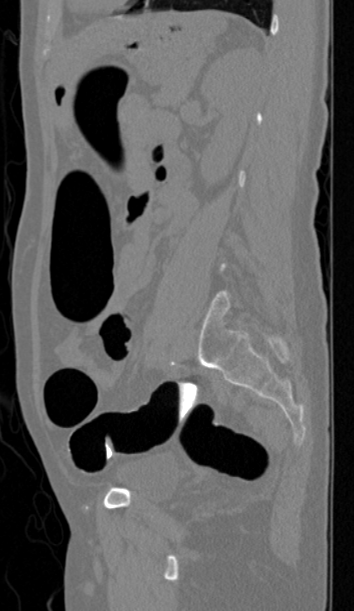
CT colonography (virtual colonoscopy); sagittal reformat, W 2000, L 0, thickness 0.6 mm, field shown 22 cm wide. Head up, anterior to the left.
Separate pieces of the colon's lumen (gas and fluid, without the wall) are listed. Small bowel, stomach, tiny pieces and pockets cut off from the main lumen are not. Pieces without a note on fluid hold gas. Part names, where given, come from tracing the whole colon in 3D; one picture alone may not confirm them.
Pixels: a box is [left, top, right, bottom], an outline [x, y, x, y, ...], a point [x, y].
The fluid lies against the back wall of the bowel, so the patient is supine (face up).
The plane lies 4 cm left of the midline. Colon lumen: 5 pieces.
Sigmoid colon at [44, 369, 96, 426]: 3.1 cm wide. Transverse colon at [50, 171, 113, 321]: 3.8 cm wide. Sigmoid colon at outline [169, 382, 193, 384, 197, 392, 186, 413, 176, 414, 176, 426, 167, 439, 146, 450, 126, 453, 116, 450, 106, 433, 103, 439, 111, 455, 103, 466, 95, 471, 77, 466, 70, 448, 77, 429, 106, 412, 138, 411, 148, 404, 160, 385]: 2.5 cm wide, 10% of it is fluid, tagged (1290 HU), up to 13 mm deep, fluid at [177, 383, 197, 414] and [104, 442, 111, 459]. Splenic flexure running into the transverse colon at [75, 67, 127, 165]: 2.6 cm wide. Sigmoid colon near the rectum at outline [200, 405, 206, 405, 212, 411, 210, 422, 214, 427, 242, 434, 264, 449, 267, 463, 260, 475, 245, 479, 208, 464, 200, 464, 190, 457, 180, 436, 189, 416]: 2.5 cm wide.